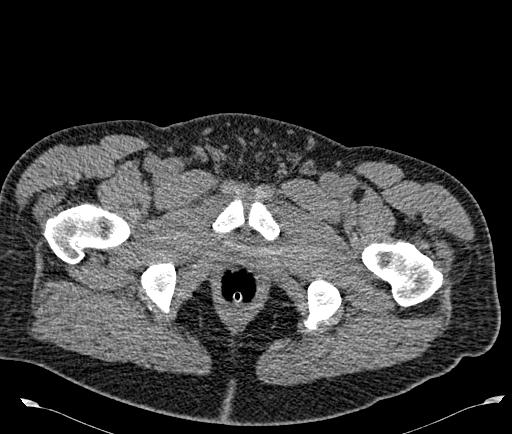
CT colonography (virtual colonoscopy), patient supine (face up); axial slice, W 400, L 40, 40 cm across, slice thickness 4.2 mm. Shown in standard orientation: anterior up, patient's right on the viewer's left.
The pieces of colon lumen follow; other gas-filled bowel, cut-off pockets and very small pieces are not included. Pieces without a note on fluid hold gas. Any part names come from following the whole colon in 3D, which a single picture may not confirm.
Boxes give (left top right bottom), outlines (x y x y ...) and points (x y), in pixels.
The slice lies about 18 cm below the iliac crests. Colon lumen: one piece.
1. Rectum, near the midline: outline (243 272 242 275 244 277 249 278 249 280 252 283 253 287 251 294 249 296 246 296 241 290 236 288 228 295 226 295 224 287 225 282 227 280 225 279 227 275 229 274 229 276 232 277 235 275 241 275); 1.1 cm wide.